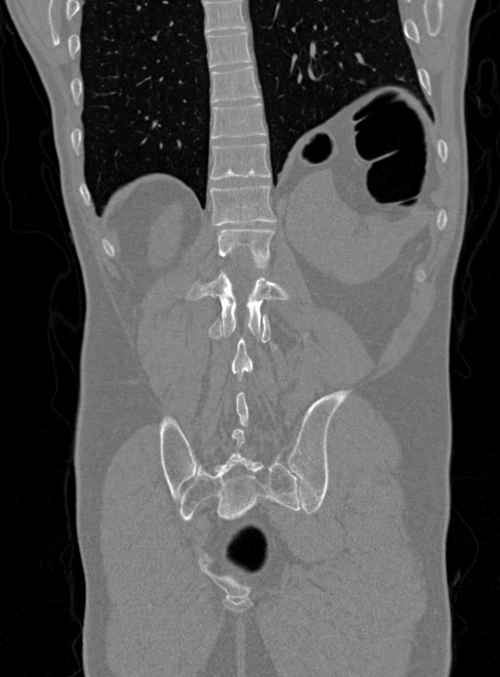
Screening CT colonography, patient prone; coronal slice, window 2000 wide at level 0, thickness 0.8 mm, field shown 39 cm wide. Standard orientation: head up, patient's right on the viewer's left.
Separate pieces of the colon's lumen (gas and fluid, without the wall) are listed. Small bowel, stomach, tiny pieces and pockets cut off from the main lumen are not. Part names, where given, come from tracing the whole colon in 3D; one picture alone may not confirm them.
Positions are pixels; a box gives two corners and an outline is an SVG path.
The open lumen of the colon shows in 2 places.
| Part | Side | Place | Width | Content |
| --- | --- | --- | --- | --- |
| rectum | near the midline | x1=229 y1=527 x2=265 y2=569 | 2.5 cm | no fluid |
| colonic loop | on the patient's left | x1=354 y1=94 x2=425 y2=202 | 3.8 cm | gas-filled, no fluid |